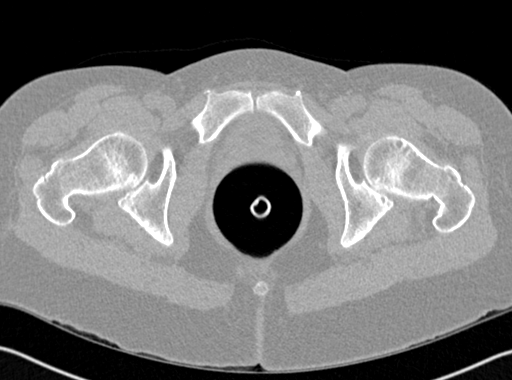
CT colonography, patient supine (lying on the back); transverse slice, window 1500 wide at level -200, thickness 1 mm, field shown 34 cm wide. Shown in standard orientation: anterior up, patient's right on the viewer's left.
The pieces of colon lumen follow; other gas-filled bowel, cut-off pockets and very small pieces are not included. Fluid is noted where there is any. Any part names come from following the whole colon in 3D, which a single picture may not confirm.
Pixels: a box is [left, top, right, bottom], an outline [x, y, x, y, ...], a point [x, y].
Level: about 16 cm below the iliac crests. One piece of colon lumen.
| Part | Side | Place | Width | Content |
| --- | --- | --- | --- | --- |
| rectum | near the midline | [213, 165, 301, 255] (without the non-lumen island at outline [258, 194, 264, 194, 269, 199, 272, 205, 270, 213, 262, 220, 256, 219, 250, 213, 248, 208, 250, 203]) | 2.5 cm | gas, with bright residue at its wall |